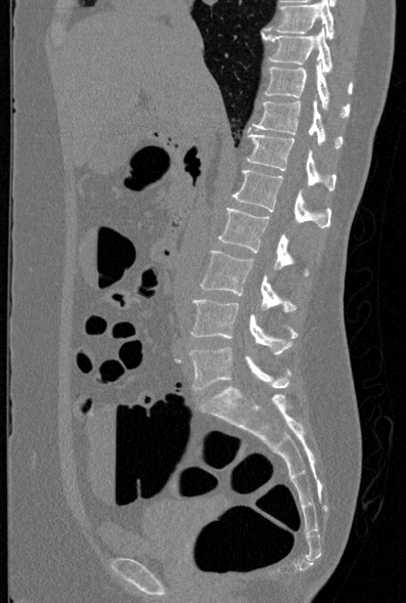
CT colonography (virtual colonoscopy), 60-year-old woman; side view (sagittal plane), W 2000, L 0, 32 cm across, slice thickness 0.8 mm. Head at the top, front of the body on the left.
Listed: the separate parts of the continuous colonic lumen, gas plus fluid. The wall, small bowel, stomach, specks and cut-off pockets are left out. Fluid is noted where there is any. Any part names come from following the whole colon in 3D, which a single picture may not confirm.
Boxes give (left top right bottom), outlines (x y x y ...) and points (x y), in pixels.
Position: prone (face down), as the fluid layers on the anterior side.
The plane lies 1 cm right of the midline. The open lumen of the colon shows in 8 places.
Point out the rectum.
(195 506 293 572), 4.7 cm wide; outline (277 485 285 486 291 494 299 519 296 530 261 509 256 504 258 500), 2.3 cm wide.
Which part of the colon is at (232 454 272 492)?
Rectosigmoid region, 2.4 cm wide.
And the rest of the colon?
Transverse colon, (75 227 134 287), 3.9 cm wide, about 40% fluid, untagged (30 HU), up to 20 mm deep, fluid at (75 228 100 285).
Cecum near the ascending colon, (92 394 190 504), 5.3 cm wide, 25% of it is fluid, untagged (40 HU), up to 20 mm deep, fluid at (92 405 117 504).
Transverse colon near the hepatic flexure, (125 146 169 189), 2.6 cm wide.
Sigmoid colon, (168 467 216 496), 2.1 cm wide, about 20% fluid, untagged (50 HU), up to 11 mm deep, fluid at (168 477 181 493).
Sigmoid colon, (204 431 239 468), 2.4 cm wide.